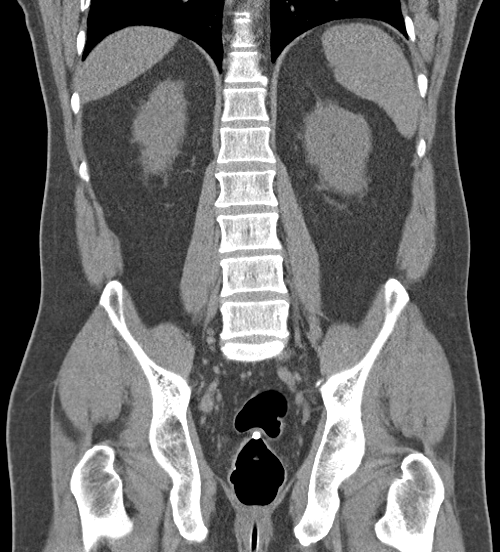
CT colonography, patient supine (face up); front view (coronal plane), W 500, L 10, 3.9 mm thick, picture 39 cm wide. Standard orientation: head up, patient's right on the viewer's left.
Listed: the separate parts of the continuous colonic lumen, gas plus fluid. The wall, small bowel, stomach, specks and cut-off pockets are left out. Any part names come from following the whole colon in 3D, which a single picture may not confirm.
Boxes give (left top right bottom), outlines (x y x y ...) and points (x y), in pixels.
2 separate pieces of colon lumen.
1. Rectum, near the midline: outline (252 439 253 455 249 458 254 465 256 467 262 459 259 453 260 439 283 471 274 496 269 502 263 504 255 498 252 503 243 502 237 495 235 483 231 479 237 469 236 464 240 454); 2.6 cm wide; gas, with bright residue at its wall.
2. Rectum near the sigmoid colon, near the midline: outline (270 392 279 395 283 399 284 404 283 412 281 414 276 413 274 417 275 421 279 424 277 433 271 435 259 425 251 425 243 430 239 430 236 426 237 417 248 402 253 398); 2.3 cm wide; no fluid.